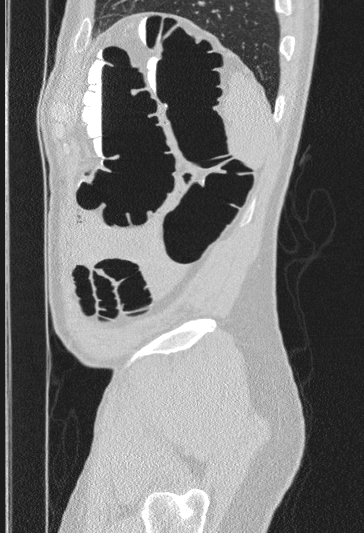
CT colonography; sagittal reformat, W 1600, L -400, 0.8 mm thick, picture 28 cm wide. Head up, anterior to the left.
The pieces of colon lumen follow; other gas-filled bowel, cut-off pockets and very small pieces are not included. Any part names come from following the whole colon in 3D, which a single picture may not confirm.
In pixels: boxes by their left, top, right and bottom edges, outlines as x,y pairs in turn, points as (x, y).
The fluid lies against the anterior wall of the bowel, so the patient is prone.
The plane lies 12 cm left of the midline. The open lumen of the colon shows in 5 places.
1. Colon: outline (111,46,123,50,129,65,141,74,143,87,133,87,129,92,134,96,147,91,154,100,156,109,146,116,156,117,154,125,161,127,169,148,163,153,174,158,174,170,170,173,172,189,154,211,145,212,146,219,140,224,134,224,126,211,128,225,109,225,103,215,107,205,104,201,87,209,77,200,82,182,92,185,98,170,111,173,104,161,120,157,119,153,98,155,82,117,84,94,91,84,89,70,98,59,99,50); 4.6 cm wide; 15% of it is fluid, contrast-tagged, about 870 HU, up to 20 mm deep, fluid at (l=82, t=50, r=106, b=157).
2. Colon: (l=139, t=16, r=160, b=47); 1.5 cm wide; about 35% fluid, contrast-tagged, about 820 HU, up to 7 mm deep, fluid at (l=139, t=18, r=147, b=44).
3. Colon: outline (179,27,196,44,208,42,211,49,205,51,207,54,221,57,221,65,210,69,217,72,219,83,214,86,221,90,211,109,223,124,227,153,208,159,230,157,208,167,185,157,167,116,169,106,158,97,148,77,150,58,163,58,164,40); 4.6 cm wide; 5% of it is fluid, contrast-tagged, about 930 HU, up to 12 mm deep, fluid at (l=147, t=58, r=161, b=88).
4. Colon: (l=162, t=18, r=175, b=34); 0.7 cm wide; gas-filled, no fluid.
5. Colon: outline (234,159,251,170,236,171,237,175,252,175,242,205,228,203,237,209,235,214,199,257,189,262,174,260,165,245,165,217,179,205,192,185,203,187,209,174,226,174,222,166); 3.9 cm wide; filled with gas.